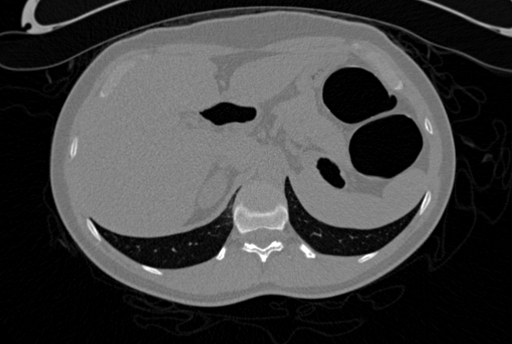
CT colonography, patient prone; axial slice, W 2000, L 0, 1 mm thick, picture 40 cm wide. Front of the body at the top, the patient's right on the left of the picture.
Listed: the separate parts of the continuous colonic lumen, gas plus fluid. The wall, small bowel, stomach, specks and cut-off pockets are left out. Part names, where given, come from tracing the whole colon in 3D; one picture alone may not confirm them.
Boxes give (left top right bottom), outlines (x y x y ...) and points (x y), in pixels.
Level: about 15 cm above the iliac crests. Colon lumen: 2 pieces.
1. Transverse colon near the splenic flexure, on the patient's left: (323 68 395 122); 4.2 cm wide; no fluid.
2. Descending colon near the splenic flexure, on the patient's left: (349 115 421 177); 4.5 cm wide; gas-filled, no fluid.
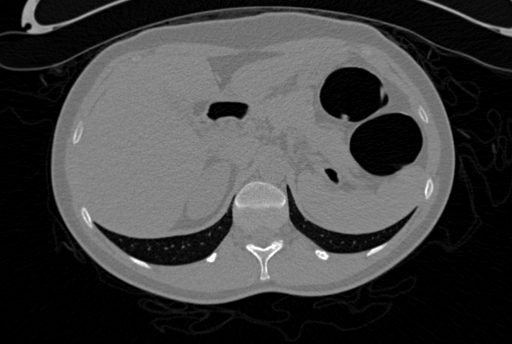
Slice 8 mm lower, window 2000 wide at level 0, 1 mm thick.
Colon lumen: 2 pieces.
1. Transverse colon near the splenic flexure, on the patient's left: (320 68 387 121); 3.7 cm wide; filled with gas.
2. Descending colon near the splenic flexure, on the patient's left: (350 113 421 175); 4.3 cm wide; gas only.
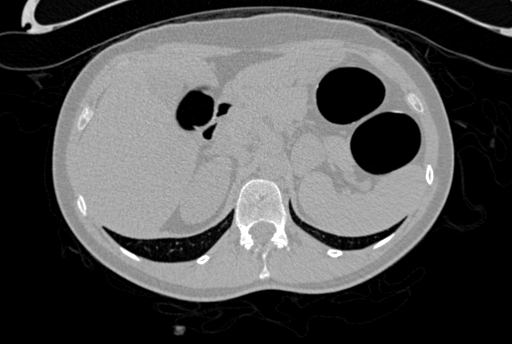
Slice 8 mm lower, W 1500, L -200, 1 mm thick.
3 separate pieces of colon lumen.
1. Transverse colon near the right colic (hepatic) flexure, on the patient's right: (177 91 212 129); 2.5 cm wide; gas-filled, no fluid.
2. Transverse colon near the splenic flexure, on the patient's left: (317 68 384 123); 4.2 cm wide; no fluid.
3. Descending colon, on the patient's left: (351 112 419 173); 4.4 cm wide; gas-filled, no fluid.